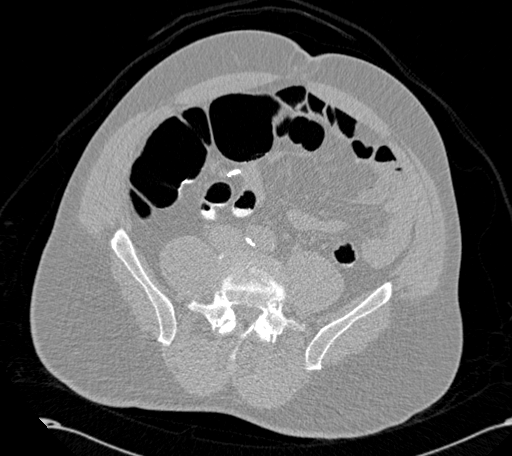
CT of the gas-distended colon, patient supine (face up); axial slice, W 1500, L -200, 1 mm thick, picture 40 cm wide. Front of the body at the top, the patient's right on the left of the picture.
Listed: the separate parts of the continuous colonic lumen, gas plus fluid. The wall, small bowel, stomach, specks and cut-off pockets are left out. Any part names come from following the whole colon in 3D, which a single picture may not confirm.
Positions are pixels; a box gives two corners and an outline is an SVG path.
Height: about 2 cm below the iliac crests. Colon lumen: 5 pieces.
1. Loop of colon, on the patient's right: outline M191 108L201 109L206 118L210 142L200 139L206 151L204 161L191 182L179 183L175 199L158 207L131 182L132 166L149 137L167 119L175 117L190 127L183 113Z; 4.6 cm wide; a little fluid, tagged bright, near 540 HU, up to 5 mm deep, fluid at x1=182 y1=178 x2=192 y2=183.
2. Loop of colon, on the patient's right: outline M131 190L148 206L149 213L147 215L141 216L136 210L132 201V197L130 195Z; 1.0 cm wide; gas-filled, no fluid.
3. Loop of colon, near the midline: x1=209 y1=94 x2=278 y2=165; 4.6 cm wide; a little fluid, up to 4 mm deep, fluid at x1=234 y1=161 x2=243 y2=165.
4. Loop of colon, on the patient's left: outline M297 117H303L308 121H313L322 128V140L313 150H308L301 142H294L288 131L281 135L277 133V127H279L284 120L288 119L291 122Z; 1.9 cm wide; gas-filled, no fluid.
5. Loop of colon, on the patient's left: x1=335 y1=245 x2=354 y2=262; 1.2 cm wide; gas only.